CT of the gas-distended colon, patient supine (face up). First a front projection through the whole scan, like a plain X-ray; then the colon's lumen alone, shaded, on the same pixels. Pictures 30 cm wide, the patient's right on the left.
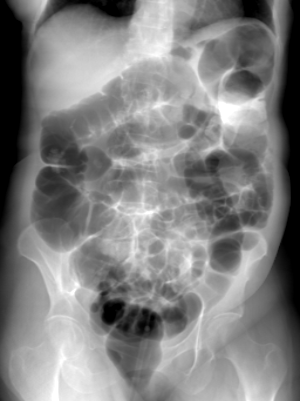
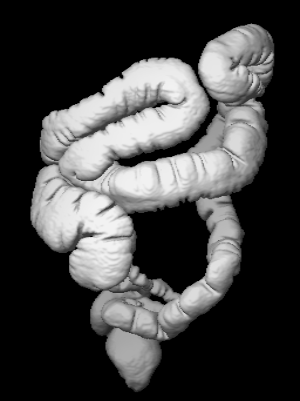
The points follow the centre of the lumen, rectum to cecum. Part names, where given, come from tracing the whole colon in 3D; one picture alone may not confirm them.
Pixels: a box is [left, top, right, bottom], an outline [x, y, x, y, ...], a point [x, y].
Rectum: [141, 382] to [123, 351] to [142, 328] to [128, 319].
Upper rectum or lowest sigmoid colon: [128, 319] to [103, 316] to [129, 293].
Sigmoid colon: [129, 293] to [133, 282] to [118, 272] to [147, 285] to [174, 298] to [158, 312] to [121, 303] to [119, 315] to [153, 330] to [173, 323] to [196, 302] to [217, 278] to [226, 262].
Junction of the sigmoid and descending colon: [226, 262] to [223, 256] to [229, 227] to [224, 212].
Descending colon: [224, 212] to [204, 180] to [215, 148] to [231, 114] to [245, 82] to [261, 56].
Left colic (splenic) flexure: [261, 56] to [244, 45] to [221, 54].
Transverse colon: [221, 54] to [218, 80] to [242, 87] to [247, 94] to [246, 128] to [244, 157] to [220, 178] to [182, 180] to [144, 191] to [112, 185] to [80, 169] to [92, 152] to [128, 138] to [167, 129] to [194, 103] to [165, 80] to [129, 94] to [105, 110].
Hepatic flexure: [105, 110] to [73, 127] to [60, 147].
Ascending colon: [60, 147] to [66, 175] to [54, 199] to [57, 213].
Cecum-ascending junction: [57, 213] to [88, 219].
Cecum: [88, 219] to [110, 244] to [107, 253].
Length along the centre, lowest rectum to cecum: 196 cm. Lumen volume: 1,850 mL gas, 110 mL fluid. The largest share of the fluid, 50 mL, is in the transverse colon. The lumen is widest in the cecum (4.2 cm). Above the iliac crests, the splenic flexure rises 17 cm and the hepatic flexure 8 cm.